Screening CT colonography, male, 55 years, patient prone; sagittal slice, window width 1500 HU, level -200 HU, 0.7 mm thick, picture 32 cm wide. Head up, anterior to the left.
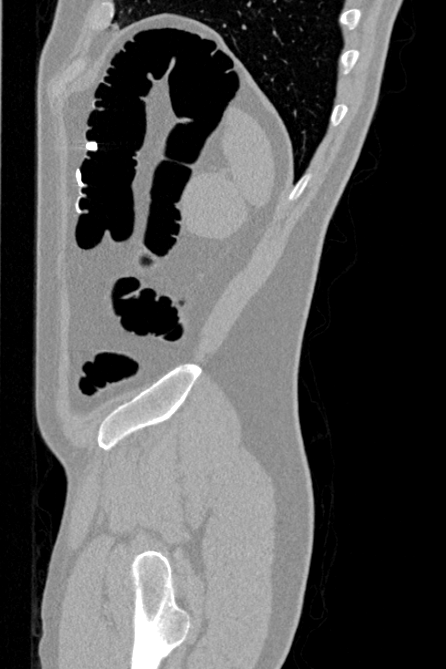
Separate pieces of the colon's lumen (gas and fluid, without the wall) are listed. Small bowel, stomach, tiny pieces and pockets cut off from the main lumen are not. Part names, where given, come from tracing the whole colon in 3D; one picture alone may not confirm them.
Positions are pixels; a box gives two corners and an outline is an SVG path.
The plane lies 12 cm left of the midline. The open lumen of the colon shows in 3 places.
1. Stretch from the descending colon to the transverse colon: outline M166 28L214 42L209 54L219 50L228 56L232 67L224 72L236 74L238 87L195 160L173 161L190 173L173 203L180 217L173 219L179 226L170 234L174 243L158 255L145 244L155 171L161 162L173 161L165 153L173 128L194 120L176 115L172 106L168 80L175 55L160 78L146 73L151 87L138 96L145 131L131 156L136 162L131 233L116 240L105 228L99 242L83 248L76 228L89 210L79 205L88 186L81 166L99 143L87 139L93 126L88 120L93 111L105 110L96 105L102 99L95 93L100 83L112 84L105 76L128 41L139 32Z; 4.3 cm wide; gas, with bright residue at its wall.
2. Sigmoid-descending junction: outline M101 353H113L126 357L134 361L137 364V368L129 376L115 381H106L102 387L95 386V390L92 393H85L80 388L81 379L87 376L83 367L86 362L93 363L96 356Z; 2.1 cm wide; filled with gas.
3. Descending colon: outline M130 277L138 281L137 288L119 298L137 299L144 289L154 291L155 301L160 297L168 298L169 305L176 309V321L181 328L178 338L167 339L164 337L166 332L156 335L155 332L148 331L139 335L122 325V317L116 314L112 296L116 282Z; 2.5 cm wide; filled with gas.